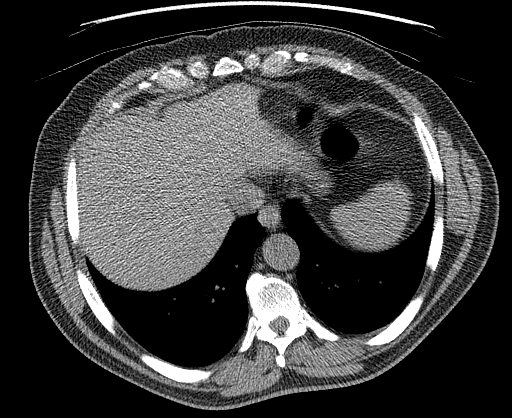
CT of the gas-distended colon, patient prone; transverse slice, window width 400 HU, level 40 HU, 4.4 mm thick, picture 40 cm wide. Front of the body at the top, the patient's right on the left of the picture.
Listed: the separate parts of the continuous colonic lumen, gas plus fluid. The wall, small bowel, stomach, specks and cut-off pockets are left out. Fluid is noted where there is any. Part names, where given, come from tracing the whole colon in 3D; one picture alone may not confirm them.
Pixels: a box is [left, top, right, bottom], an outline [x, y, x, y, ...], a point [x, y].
Level: about 22 cm above the iliac crests. The open lumen of the colon shows in one place.
Left colic (splenic) flexure, on the patient's left, at [323, 135, 355, 155]: 1.4 cm wide.
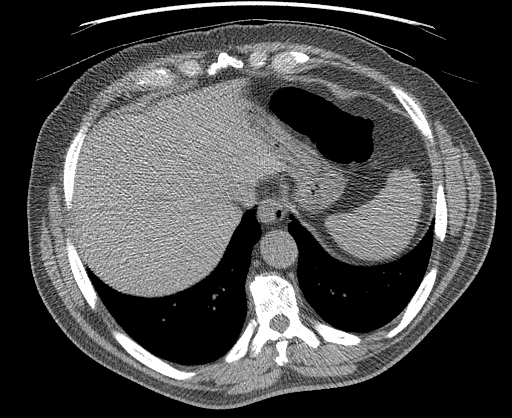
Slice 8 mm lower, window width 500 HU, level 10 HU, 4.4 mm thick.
One piece of colon lumen.
Left colic (splenic) flexure running into the transverse colon, on the patient's left, at outline [286, 89, 304, 91, 358, 120, 369, 121, 369, 154, 362, 159, 338, 161, 322, 153, 318, 147, 320, 141, 313, 140, 309, 131, 296, 129, 277, 114, 276, 102]: 3.6 cm wide.
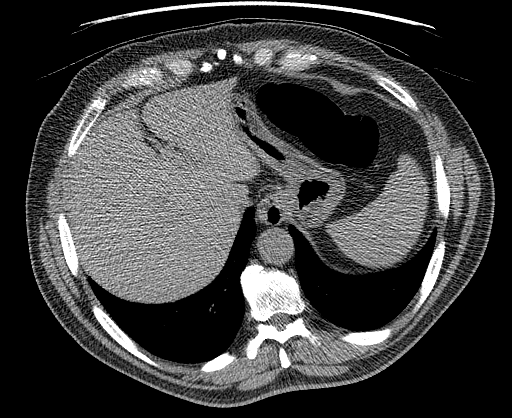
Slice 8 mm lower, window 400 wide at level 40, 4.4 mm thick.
The open lumen of the colon shows in 2 places.
Transverse colon near the left colic (splenic) flexure, near the midline, at [259, 85, 273, 108]: 0.8 cm wide. Left colic (splenic) flexure running into the transverse colon, on the patient's left, at outline [284, 84, 327, 99, 342, 113, 341, 119, 357, 117, 355, 127, 371, 121, 376, 130, 376, 147, 370, 161, 356, 166, 322, 158, 299, 134, 274, 122, 268, 113, 269, 103]: 3.6 cm wide.